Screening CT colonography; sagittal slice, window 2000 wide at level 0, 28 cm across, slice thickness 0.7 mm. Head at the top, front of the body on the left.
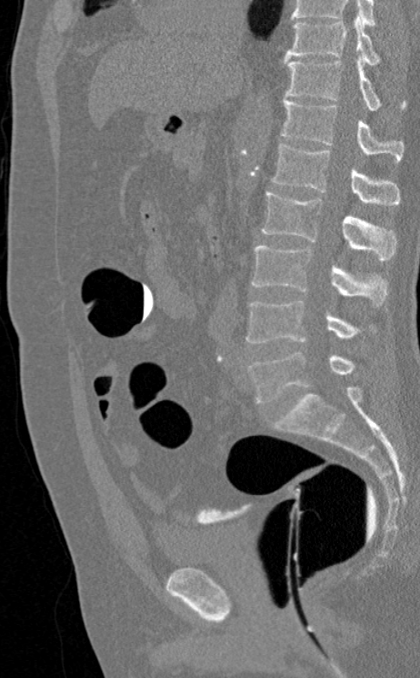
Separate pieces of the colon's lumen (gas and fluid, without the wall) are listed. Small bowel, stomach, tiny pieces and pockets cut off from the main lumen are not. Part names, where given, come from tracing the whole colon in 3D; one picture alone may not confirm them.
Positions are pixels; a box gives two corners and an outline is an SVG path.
The fluid lies against the back wall of the bowel, so the patient is supine (face up).
The plane lies in the midline. The open lumen of the colon shows in 6 places.
1. Transverse colon: x1=82 y1=269 x2=142 y2=336; 3.1 cm wide; gas, with bright residue at its wall.
2. Sigmoid colon: x1=130 y1=362 x2=165 y2=407; 2.1 cm wide; no fluid.
3. Sigmoid colon: x1=140 y1=400 x2=191 y2=447; 2.8 cm wide; gas only.
4. Rectosigmoid region: x1=227 y1=436 x2=323 y2=494; 3.9 cm wide; gas-filled, no fluid.
5. Rectum: outline M287 500H294L287 512L286 563L283 572L287 600L279 606L273 598V589L259 546L270 513L281 502Z; 1.8 cm wide; gas only.
6. Rectum: x1=299 y1=465 x2=375 y2=584; 4.8 cm wide; fluid fills about 10%, tagged (760 HU), up to 8 mm deep, fluid at x1=364 y1=487 x2=375 y2=542.